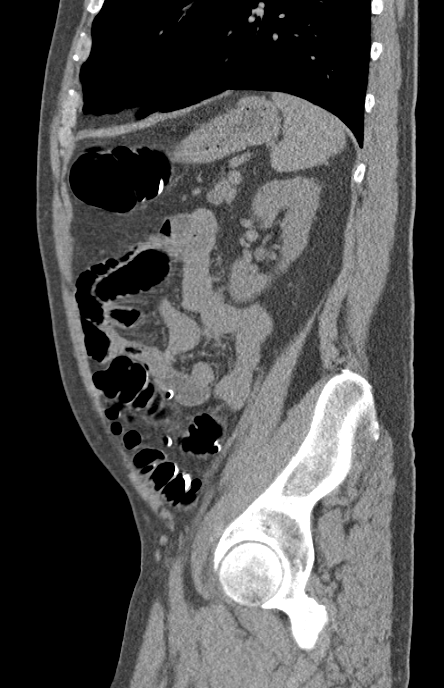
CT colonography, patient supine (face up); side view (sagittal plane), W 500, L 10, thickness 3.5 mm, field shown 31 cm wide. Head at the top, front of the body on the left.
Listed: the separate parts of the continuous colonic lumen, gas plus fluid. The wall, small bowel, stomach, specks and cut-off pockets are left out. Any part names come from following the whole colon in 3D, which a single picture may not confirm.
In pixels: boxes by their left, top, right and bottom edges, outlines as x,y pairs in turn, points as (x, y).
The plane lies 7 cm left of the midline. Colon lumen: 8 pieces.
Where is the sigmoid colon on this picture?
Outline (118,358,128,360,124,366,127,371,132,371,135,366,138,366,144,374,143,383,129,400,122,397,124,393,123,388,118,388,114,395,112,395,107,388,98,387,94,380,94,375,97,372,107,371), 1.7 cm wide, filled with gas; (l=125, t=431, r=139, b=447), 0.9 cm wide, gas only; (l=135, t=450, r=161, b=464), 0.9 cm wide, no fluid; (l=137, t=391, r=149, b=404), 0.6 cm wide, gas only; outline (165,463,172,464,173,471,165,482,159,487,157,487,157,481,154,478,154,472,160,465), 1.1 cm wide, gas-filled, no fluid; outline (179,475,183,480,184,485,185,480,189,480,190,483,192,483,194,480,197,480,199,481,199,486,194,490,189,499,183,500,183,497,189,493,193,488,192,484,185,484,183,486,180,496,181,497,177,501,177,496,171,497,169,499,170,496,166,491,164,491,164,489), 1.1 cm wide, gas-filled; some tagged residue lies along the wall.
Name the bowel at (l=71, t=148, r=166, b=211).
Splenic flexure running into the transverse colon, 3.3 cm wide, gas-filled; some tagged residue lies along the wall.
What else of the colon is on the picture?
Sigmoid-descending junction, (l=186, t=416, r=216, b=451), 1.4 cm wide, gas only.